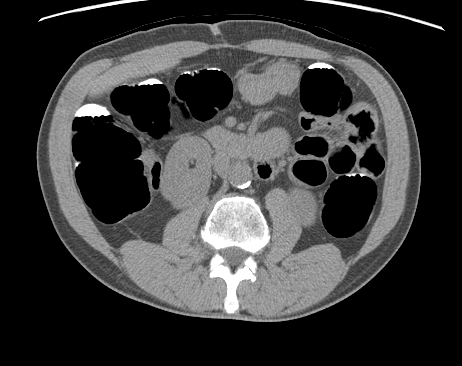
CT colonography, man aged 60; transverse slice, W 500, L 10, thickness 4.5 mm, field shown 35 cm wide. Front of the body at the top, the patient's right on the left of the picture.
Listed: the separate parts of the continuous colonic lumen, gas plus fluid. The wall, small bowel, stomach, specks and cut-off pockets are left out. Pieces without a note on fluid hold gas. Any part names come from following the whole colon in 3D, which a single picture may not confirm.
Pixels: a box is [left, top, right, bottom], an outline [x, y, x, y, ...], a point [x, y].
The fluid lies against the anterior wall of the bowel, so the patient is prone (lying on the front).
Height: about 6 cm above the iliac crests. Colon lumen: 6 pieces.
1. Loop of colon, on the patient's right: [73, 125, 148, 222]; 4.3 cm wide.
2. Loop of colon, on the patient's right: outline [87, 104, 95, 104, 103, 107, 108, 112, 108, 115, 111, 119, 102, 120, 99, 115, 97, 119, 95, 116, 91, 116, 90, 118, 88, 118, 87, 116, 86, 124, 83, 127, 80, 126, 75, 128, 75, 114, 81, 107]; 1.1 cm wide; 70% of it is fluid, contrast-tagged, about 1120 HU, up to 11 mm deep, fluid at [75, 104, 108, 118].
3. Loop of colon, on the patient's right: outline [149, 79, 158, 80, 168, 95, 166, 103, 160, 103, 155, 107, 158, 111, 165, 109, 167, 112, 166, 126, 158, 136, 150, 132, 157, 120, 155, 118, 149, 122, 145, 130, 141, 129, 134, 123, 130, 105, 124, 113, 118, 110, 112, 101, 112, 94, 124, 84]; 2.4 cm wide; fluid fills about 10%, tagged bright, near 690 HU, fluid at [124, 79, 160, 88].
4. Loop of colon, near the midline: [176, 70, 231, 119]; 2.6 cm wide; gas-filled; some tagged residue lies along the wall.
5. Loop of colon, on the patient's left: [301, 63, 341, 114]; 2.8 cm wide; fluid fills about 10%, contrast-tagged, about 1000 HU, up to 6 mm deep, fluid at [308, 63, 331, 70].
6. Loop of colon, on the patient's left: [323, 175, 375, 236]; 3.1 cm wide.